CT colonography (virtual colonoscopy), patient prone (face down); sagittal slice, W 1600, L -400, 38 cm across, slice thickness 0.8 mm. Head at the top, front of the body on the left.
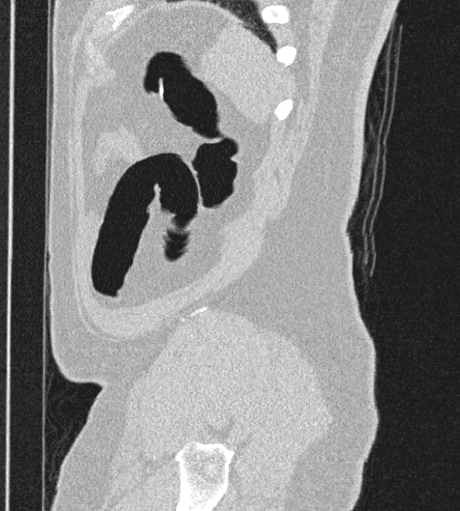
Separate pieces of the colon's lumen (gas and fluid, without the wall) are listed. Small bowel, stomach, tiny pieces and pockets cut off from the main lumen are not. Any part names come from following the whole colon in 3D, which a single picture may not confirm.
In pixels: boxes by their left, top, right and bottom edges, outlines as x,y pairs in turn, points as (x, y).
The plane lies 14 cm left of the midline. Colon lumen: 4 pieces.
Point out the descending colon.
Descending colon running into the left colic (splenic) flexure, outline (161,52,178,55,183,64,180,65,212,95,218,136,201,134,191,125,177,120,164,99,162,76,157,80,157,92,146,90,144,84,150,60), 3.4 cm wide, gas, with bright residue at its wall; (l=192, t=138, r=236, b=207), 3.1 cm wide, gas only.
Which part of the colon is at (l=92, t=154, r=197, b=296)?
Sigmoid colon, 3.3 cm wide, gas only.
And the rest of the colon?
Sigmoid-descending junction, (l=166, t=232, r=187, b=259), 1.1 cm wide, no fluid.